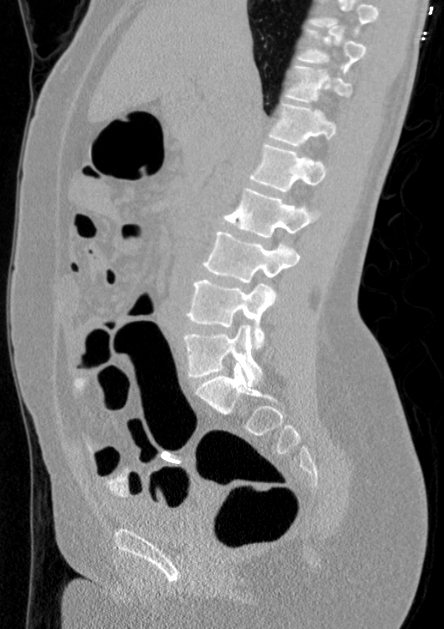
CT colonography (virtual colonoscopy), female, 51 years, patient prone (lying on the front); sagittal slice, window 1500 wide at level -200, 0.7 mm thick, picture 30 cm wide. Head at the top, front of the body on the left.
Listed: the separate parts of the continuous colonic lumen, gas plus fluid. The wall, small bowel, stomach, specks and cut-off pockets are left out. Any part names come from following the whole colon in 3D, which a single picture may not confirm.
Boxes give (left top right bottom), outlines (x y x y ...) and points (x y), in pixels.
The plane lies 1 cm right of the midline. Colon lumen: 4 pieces.
| Part | Place | Width | Content |
| --- | --- | --- | --- |
| transverse colon | (92 111 163 179) | 3.5 cm | no fluid |
| sigmoid colon | outline (139 321 154 323 166 341 178 388 195 416 191 434 183 445 174 449 164 448 154 438 145 417 135 365 127 352 115 349 120 329) | 3.1 cm | gas-filled, no fluid |
| rectum near the sigmoid colon | outline (211 431 223 431 249 444 275 468 283 481 234 477 226 483 220 483 202 476 197 467 196 453 198 444) | 3.2 cm | gas only |
| rectum | (215 488 296 547) | 3.5 cm | gas-filled, no fluid |